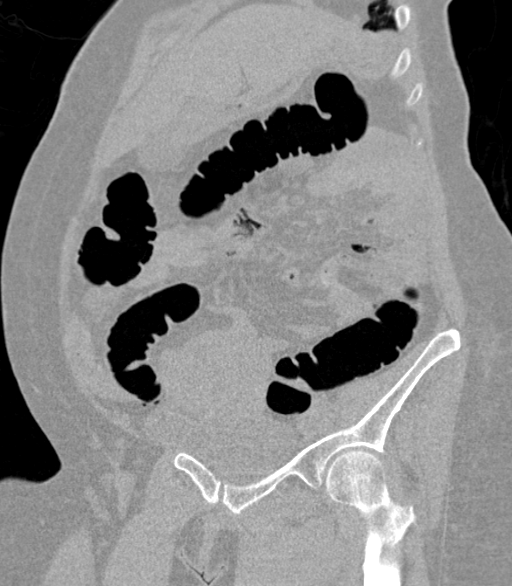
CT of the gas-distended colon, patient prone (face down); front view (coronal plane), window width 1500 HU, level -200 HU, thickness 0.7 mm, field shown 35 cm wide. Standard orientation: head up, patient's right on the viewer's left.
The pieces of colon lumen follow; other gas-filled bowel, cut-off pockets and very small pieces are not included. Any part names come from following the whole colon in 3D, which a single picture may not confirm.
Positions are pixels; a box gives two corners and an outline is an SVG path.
The open lumen of the colon shows in 5 places.
1. Colon, on the patient's right: outline M128 173L138 174L143 181L145 201L154 215V225L144 226L155 233L146 242L151 244V253L146 261L136 263L138 272L125 282L95 283L85 274L79 251L83 250L87 232L94 227L100 228L107 240L121 239L114 228L105 224L103 212L110 204L108 187Z; 2.8 cm wide; no fluid.
2. Colon, on the patient's right: outline M178 284L195 289L197 307L180 321H174L165 312V332L160 335L151 332L153 342L145 343L144 358L131 360L122 370L133 371L143 365L150 368L155 377L153 384L158 385L159 390L155 397L146 400L127 390L116 378L108 357L111 351L108 339L122 313Z; 2.5 cm wide; no fluid.
3. Colon, across the midline: outline M324 74L346 77L361 99L366 119L357 139L345 137L339 149L331 142L329 151L317 155L303 152L301 145L297 146V155L289 151L282 158L276 151L275 164L254 170L238 190L225 192L217 207L200 215L182 210L181 193L194 175L204 177L199 166L224 147L232 152L231 138L250 120H257L266 131L265 122L277 109L289 112L296 104L310 105L322 119H330L331 113L319 107L315 94L316 82Z; 2.8 cm wide; gas-filled, no fluid.
4. Colon, near the midline: x1=267 y1=381 x2=309 y2=413; 1.9 cm wide; filled with gas.
5. Colon, on the patient's left: outline M395 301L415 311L416 321L408 341L402 348L397 344L394 347L398 355L389 363L382 360L377 369L326 388H313L299 374L286 377L277 373L276 366L284 358L298 368L299 353H307L316 365L318 359L313 350L322 340L365 318L381 323L376 312L383 304Z; 3.3 cm wide; no fluid.